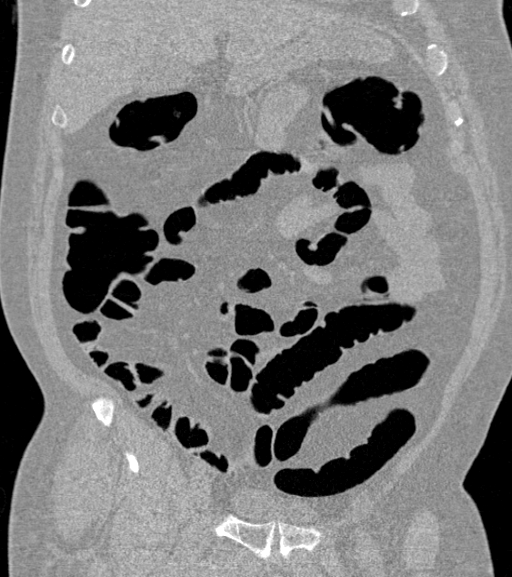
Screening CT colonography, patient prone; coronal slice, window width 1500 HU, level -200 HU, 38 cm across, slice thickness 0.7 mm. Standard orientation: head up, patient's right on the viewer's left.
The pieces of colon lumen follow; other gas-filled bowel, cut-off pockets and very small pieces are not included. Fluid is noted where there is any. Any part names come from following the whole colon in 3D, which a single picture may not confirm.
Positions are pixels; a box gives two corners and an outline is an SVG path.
8 separate pieces of colon lumen.
Cecum near the ascending colon, on the patient's right, at outline M69 210L110 212L118 218L137 214L146 222L137 229L157 234L154 248L142 254L151 260L136 272L119 271L99 304L88 312L71 306L64 293L65 273L72 269L67 259L69 238L72 233L82 234L87 229L66 223Z: 4.1 cm wide. Ascending colon near the cecum, on the patient's right, at x1=69 y1=182 x2=106 y2=205: 1.7 cm wide. Transverse colon near the hepatic flexure, on the patient's right, at outline M184 92L195 98V114L170 141L163 134H153L147 139L158 145L138 149L119 145L111 138V125L114 123L118 127L120 119L117 115L126 105L136 100L144 103L149 98Z: 2.8 cm wide. Sigmoid colon, on the patient's left, at outline M394 304L412 308L410 319H403L393 330L379 327L362 342L354 338L350 347L340 345L338 358L294 386L290 396L275 394L283 402L281 406L271 407L266 413L258 411L251 398L257 375L277 354L290 349L317 327L324 328L328 313H339L352 306Z: 2.7 cm wide. Sigmoid colon, on the patient's left, at outline M311 410L312 412L314 410L315 412L311 414L309 424L297 451L285 459L282 460L278 458L275 455V440L279 428L284 422L294 417H300L309 413Z: 1.9 cm wide. Sigmoid colon near the descending colon, on the patient's left, at outline M396 410L406 411L413 417L414 430L392 456L361 482L340 492L313 496L285 492L277 486L275 475L281 470L310 469L318 473L331 460L349 459L351 451L367 444L373 430Z: 2.4 cm wide. Transverse colon near the splenic flexure, on the patient's left, at x1=322 y1=77 x2=422 y2=154: 3.6 cm wide. Sigmoid colon, on the patient's left, at outline M411 350L420 352L428 361L415 384L363 400L332 403V399L352 373L380 359L392 358L396 354Z: 2.5 cm wide.